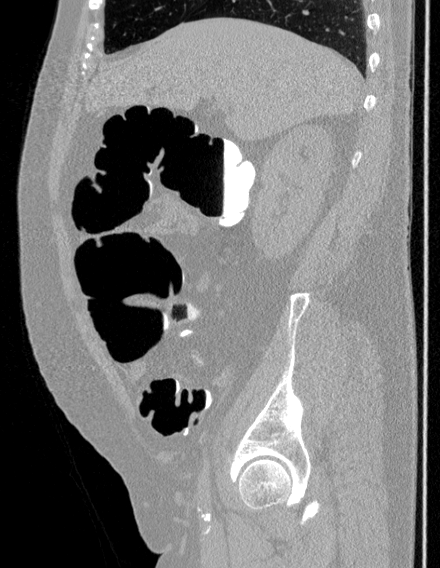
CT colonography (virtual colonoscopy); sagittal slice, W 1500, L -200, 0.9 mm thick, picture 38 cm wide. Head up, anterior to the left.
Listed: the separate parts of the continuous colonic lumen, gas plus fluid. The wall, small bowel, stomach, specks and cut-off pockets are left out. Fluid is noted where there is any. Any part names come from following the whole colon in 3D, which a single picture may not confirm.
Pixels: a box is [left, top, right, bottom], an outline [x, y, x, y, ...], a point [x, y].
Position: supine, as the fluid layers on the back side.
The plane lies 9 cm right of the midline. Colon lumen: 3 pieces.
| Part | Place | Width | Content |
| --- | --- | --- | --- |
| colon | outline [134, 106, 145, 107, 148, 115, 164, 108, 173, 118, 187, 118, 197, 126, 191, 139, 203, 134, 209, 145, 217, 138, 239, 147, 255, 176, 238, 222, 220, 222, 222, 194, 215, 197, 216, 214, 206, 215, 162, 183, 162, 146, 145, 163, 149, 170, 141, 172, 148, 196, 139, 211, 96, 233, 77, 227, 72, 214, 77, 185, 86, 178, 98, 194, 103, 190, 97, 173, 107, 171, 96, 167, 95, 158, 107, 147, 104, 125, 114, 115, 125, 121] | 4.9 cm | 15% of it is fluid, contrast-tagged, about 880 HU, up to 31 mm deep, fluid at [194, 125, 197, 132] and [220, 139, 255, 222] |
| colon | outline [123, 233, 137, 234, 147, 243, 150, 237, 155, 239, 171, 254, 181, 275, 179, 290, 175, 293, 171, 280, 166, 297, 144, 291, 121, 300, 126, 306, 158, 310, 160, 319, 167, 321, 159, 339, 140, 357, 128, 361, 115, 359, 96, 330, 88, 309, 88, 300, 94, 297, 82, 290, 74, 260, 76, 251, 88, 239, 100, 248, 102, 237] | 5.1 cm | under 5% fluid, tagged bright, near 660 HU, up to 5 mm deep, fluid at [162, 318, 167, 330] |
| colon | outline [165, 379, 174, 381, 173, 404, 177, 408, 181, 404, 184, 389, 187, 392, 186, 400, 189, 404, 193, 402, 194, 390, 206, 390, 210, 394, 210, 403, 206, 408, 191, 411, 187, 418, 187, 425, 166, 435, 152, 425, 154, 409, 150, 409, 146, 415, 140, 411, 143, 393, 145, 391, 148, 394, 152, 393, 151, 383] | 2.4 cm | fluid fills about 5%, tagged bright, near 850 HU, up to 6 mm deep, fluid at [204, 390, 210, 407] |